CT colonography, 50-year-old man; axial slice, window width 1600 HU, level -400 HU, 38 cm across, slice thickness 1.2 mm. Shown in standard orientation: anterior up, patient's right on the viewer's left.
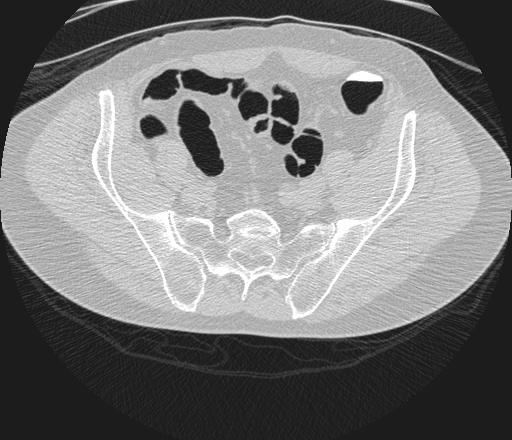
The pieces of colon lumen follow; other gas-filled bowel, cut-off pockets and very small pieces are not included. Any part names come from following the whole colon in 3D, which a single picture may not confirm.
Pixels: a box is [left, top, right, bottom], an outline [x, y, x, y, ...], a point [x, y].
The fluid lies against the front wall of the bowel, so the patient is prone (face down).
The slice lies about 7 cm below the iliac crests. 2 separate pieces of colon lumen.
1. Sigmoid colon, on the patient's right: outline [186, 101, 191, 101, 208, 117, 207, 127, 214, 136, 219, 151, 218, 157, 222, 160, 223, 165, 217, 174, 208, 175, 196, 164, 181, 136, 182, 127, 178, 122, 179, 115]; 2.1 cm wide; gas only.
2. Sigmoid colon, on the patient's left: [342, 72, 382, 113]; 2.5 cm wide; 20% of it is fluid, contrast-tagged, about 1540 HU, up to 8 mm deep, fluid at [347, 72, 381, 82].
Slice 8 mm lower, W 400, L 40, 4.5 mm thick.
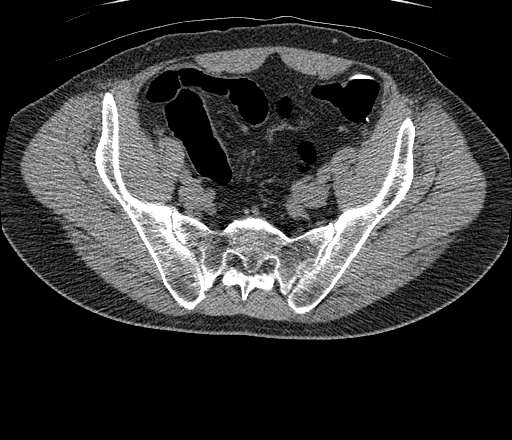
Colon lumen: 2 pieces.
1. Sigmoid colon, on the patient's right: outline [182, 91, 194, 95, 204, 112, 209, 129, 206, 136, 217, 143, 230, 172, 230, 177, 225, 182, 219, 180, 215, 173, 203, 174, 199, 171, 184, 140, 177, 136, 169, 125, 167, 113]; 2.7 cm wide; gas only.
2. Sigmoid colon, on the patient's left: outline [358, 75, 367, 76, 376, 85, 376, 92, 369, 110, 360, 120, 355, 121, 345, 115, 337, 102, 326, 96, 321, 96, 315, 90, 335, 85, 338, 87, 340, 94, 346, 96, 353, 86, 355, 77]; 2.0 cm wide; 5% of it is fluid, tagged (890 HU), up to 4 mm deep, fluid at [355, 75, 368, 79].
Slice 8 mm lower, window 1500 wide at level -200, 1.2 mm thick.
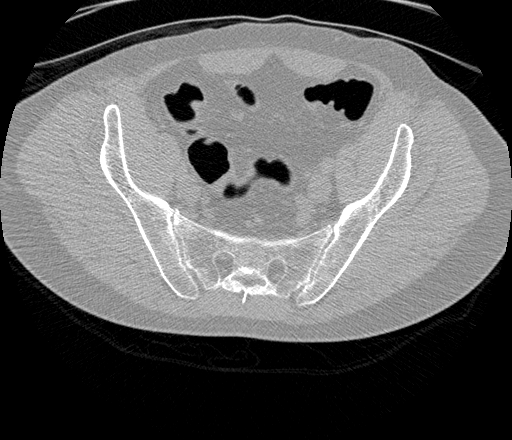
The open lumen of the colon shows in 4 places.
1. Sigmoid colon, on the patient's right: outline [182, 84, 195, 87, 199, 90, 202, 97, 201, 99, 191, 99, 187, 103, 192, 110, 193, 116, 184, 120, 180, 120, 179, 118, 177, 119, 177, 117, 173, 116, 165, 100, 165, 96, 169, 94, 173, 96, 175, 95]; 1.4 cm wide; no fluid.
2. Sigmoid colon, on the patient's right: [188, 139, 228, 183]; 2.4 cm wide; no fluid.
3. Sigmoid colon, near the midline: outline [259, 160, 264, 161, 268, 164, 280, 162, 286, 168, 288, 178, 285, 179, 284, 182, 272, 176, 266, 176, 263, 173, 260, 173, 257, 169, 258, 166, 255, 165]; 1.2 cm wide; gas only.
4. Sigmoid colon, on the patient's left: outline [341, 80, 346, 83, 350, 80, 363, 81, 372, 87, 368, 102, 356, 119, 348, 118, 343, 107, 336, 109, 333, 99, 324, 103, 319, 99, 309, 100, 304, 94, 307, 88, 318, 85, 325, 86]; 2.2 cm wide; filled with gas.